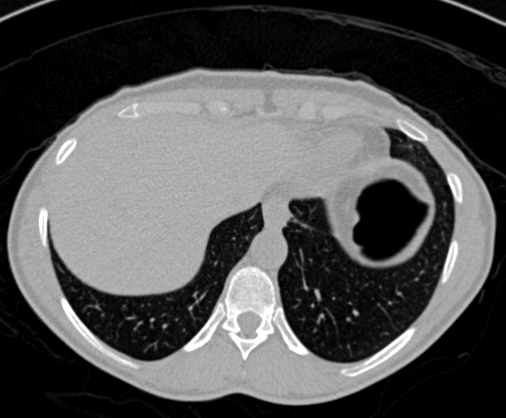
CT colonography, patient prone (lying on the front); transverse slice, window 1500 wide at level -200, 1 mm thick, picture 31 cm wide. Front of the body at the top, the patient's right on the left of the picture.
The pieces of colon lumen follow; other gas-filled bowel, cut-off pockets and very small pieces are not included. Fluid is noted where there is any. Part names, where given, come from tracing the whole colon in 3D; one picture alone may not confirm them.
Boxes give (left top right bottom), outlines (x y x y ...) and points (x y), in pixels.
The slice lies about 20 cm above the top of the iliac crests. Colon lumen: one piece.
1. Colonic loop, on the patient's left: (354 180 426 259); 3.5 cm wide.